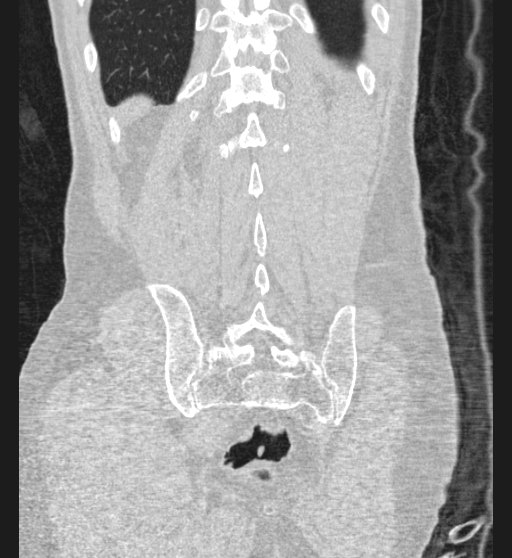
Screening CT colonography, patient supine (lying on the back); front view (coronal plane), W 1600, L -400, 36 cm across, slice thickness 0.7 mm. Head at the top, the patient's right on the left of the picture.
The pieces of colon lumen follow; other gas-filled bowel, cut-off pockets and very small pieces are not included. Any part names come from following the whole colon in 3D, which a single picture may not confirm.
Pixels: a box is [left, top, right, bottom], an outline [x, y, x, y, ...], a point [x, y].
One piece of colon lumen.
Rectum, near the midline, at outline [255, 427, 258, 427, 261, 433, 264, 432, 272, 436, 270, 437, 271, 441, 274, 440, 273, 438, 275, 440, 277, 436, 285, 433, 289, 445, 284, 455, 278, 460, 254, 457, 237, 467, 233, 466, 233, 460, 226, 462, 231, 458, 226, 456, 226, 454, 229, 455, 232, 446, 248, 442, 253, 436]: 1.7 cm wide, gas-filled, no fluid.